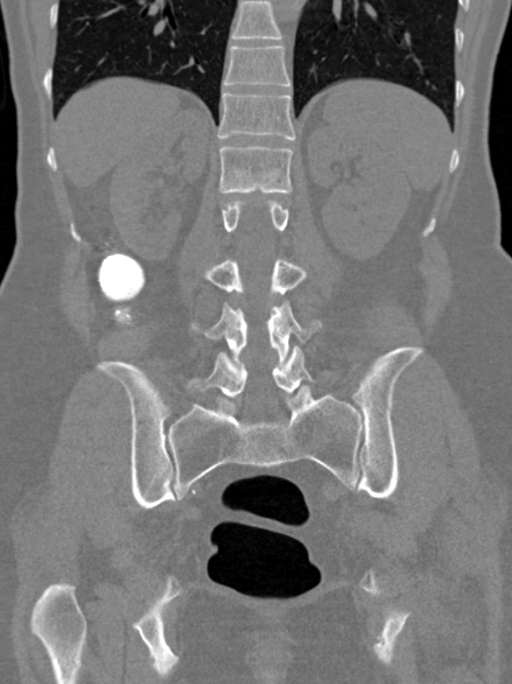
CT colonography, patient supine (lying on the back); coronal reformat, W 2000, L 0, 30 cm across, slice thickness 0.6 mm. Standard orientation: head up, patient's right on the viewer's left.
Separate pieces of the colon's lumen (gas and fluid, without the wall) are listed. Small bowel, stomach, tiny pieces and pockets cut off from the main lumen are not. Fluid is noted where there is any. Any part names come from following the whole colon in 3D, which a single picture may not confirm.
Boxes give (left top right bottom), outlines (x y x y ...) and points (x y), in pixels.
Colon lumen: 4 pieces.
Ascending colon near the right colic (hepatic) flexure, on the patient's right, at (98 257 143 301): 2.5 cm wide, fluid-filled, almost no gas, tagged (1620 HU). Ascending colon near the cecum, on the patient's right, at (114 307 130 323): 0.8 cm wide, filled with fluid, tagged (440 HU). Rectum, near the midline, at (208 523 319 597): 3.8 cm wide. Rectosigmoid region, near the midline, at (223 476 307 523): 2.3 cm wide.